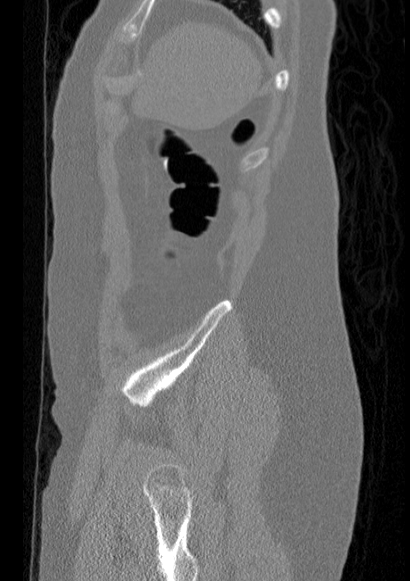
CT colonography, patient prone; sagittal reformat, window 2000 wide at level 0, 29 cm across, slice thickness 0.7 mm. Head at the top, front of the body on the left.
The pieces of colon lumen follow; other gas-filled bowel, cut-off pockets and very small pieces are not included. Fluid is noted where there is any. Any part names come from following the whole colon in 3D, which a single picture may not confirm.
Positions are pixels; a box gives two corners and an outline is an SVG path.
The plane lies 12 cm left of the midline. The open lumen of the colon shows in 2 places.
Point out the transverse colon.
Outline M167 131L189 149L184 152L185 155L201 158L217 180L207 183L209 188L218 189L215 212L203 217L208 221L205 229L195 235L175 229L170 216L174 210L170 204L172 193L176 189H184L186 183L174 181L169 165L164 164L169 159L161 154L168 137Z, 2.5 cm wide, a trace of fluid.
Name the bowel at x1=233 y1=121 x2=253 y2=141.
Left colic (splenic) flexure, 1.1 cm wide.